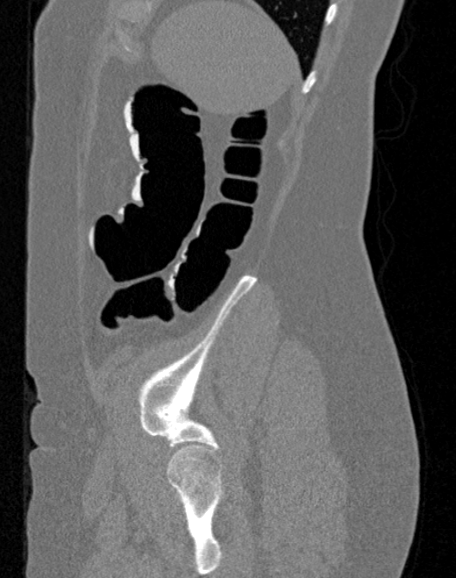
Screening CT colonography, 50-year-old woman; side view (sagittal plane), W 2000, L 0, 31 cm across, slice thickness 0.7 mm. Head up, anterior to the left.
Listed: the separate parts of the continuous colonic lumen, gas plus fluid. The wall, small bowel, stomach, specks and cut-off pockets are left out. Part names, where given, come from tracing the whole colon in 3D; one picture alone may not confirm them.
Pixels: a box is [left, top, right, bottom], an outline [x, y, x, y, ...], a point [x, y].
Patient prone: fluid settles along the front wall.
The plane lies 11 cm left of the midline. Colon lumen: 6 pieces.
1. Left colic (splenic) flexure running into the transverse colon: outline [157, 85, 181, 93, 196, 107, 196, 111, 186, 106, 179, 109, 199, 120, 194, 134, 202, 151, 202, 199, 190, 229, 163, 268, 115, 280, 91, 247, 90, 230, 105, 215, 121, 224, 125, 220, 125, 215, 118, 212, 121, 207, 144, 206, 144, 201, 135, 200, 131, 193, 140, 164, 146, 164, 148, 158, 143, 156, 143, 161, 138, 161, 133, 154, 125, 108, 143, 87]; 4.5 cm wide; about 5% fluid, tagged bright, near 830 HU, fluid at [125, 101, 144, 161], [131, 164, 149, 200], [118, 207, 125, 214] and [89, 227, 95, 248].
2. Junction of the sigmoid and descending colon: outline [152, 278, 162, 280, 163, 296, 169, 301, 172, 312, 168, 320, 153, 313, 145, 316, 128, 313, 126, 316, 117, 314, 113, 317, 116, 326, 104, 325, 102, 313, 116, 292]; 2.3 cm wide; gas only.
3. Descending colon near the sigmoid colon: outline [218, 204, 250, 207, 251, 220, 238, 246, 225, 249, 229, 262, 216, 287, 193, 310, 187, 311, 177, 303, 176, 288, 170, 285, 170, 277, 178, 262, 187, 261, 182, 257, 183, 251, 199, 236, 196, 234, 198, 227, 202, 226, 209, 210]; 3.0 cm wide; about 5% fluid, contrast-tagged, about 660 HU, fluid at [182, 249, 187, 260] and [169, 262, 182, 287].
4. Descending colon: [221, 178, 256, 203]; 1.4 cm wide; no fluid.
5. Descending colon: [224, 147, 260, 176]; 1.9 cm wide; gas only.
6. Descending colon near the left colic (splenic) flexure: [232, 110, 265, 143]; 1.6 cm wide; gas-filled, no fluid.